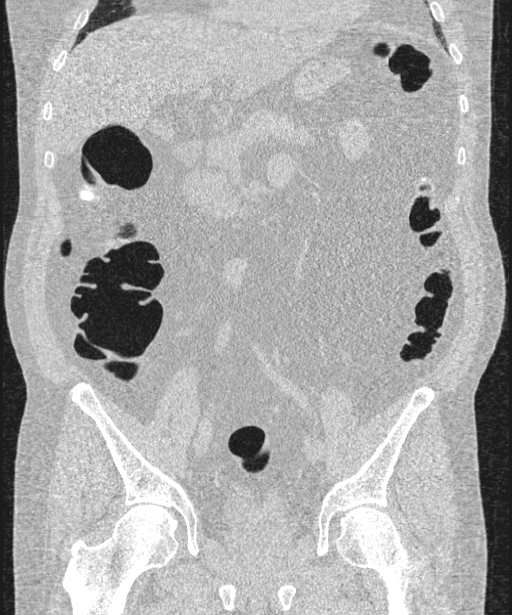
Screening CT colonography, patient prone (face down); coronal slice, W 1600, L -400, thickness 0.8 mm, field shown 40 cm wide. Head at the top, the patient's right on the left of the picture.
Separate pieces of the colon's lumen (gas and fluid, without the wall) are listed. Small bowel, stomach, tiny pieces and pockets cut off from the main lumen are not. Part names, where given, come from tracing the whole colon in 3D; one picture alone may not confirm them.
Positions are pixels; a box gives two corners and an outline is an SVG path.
The open lumen of the colon shows in 12 places.
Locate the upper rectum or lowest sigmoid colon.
Near the midline, outline M245 427H255L260 429L264 434L263 441L254 456L256 458L258 455L261 456L263 454H267L268 456L262 468L255 471L247 470L248 469L243 465L246 459L234 453L229 447L231 435Z, 2.3 cm wide, filled with gas.
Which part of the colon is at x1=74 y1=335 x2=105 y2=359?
Ascending colon, 1.1 cm wide, no fluid.
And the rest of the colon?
Ascending colon, on the patient's right, x1=71 y1=241 x2=163 y2=356, 4.4 cm wide, gas only.
Ascending colon near the right colic (hepatic) flexure, on the patient's right, x1=80 y1=186 x2=93 y2=200, 0.7 cm wide, filled with fluid, tagged (580 HU).
Right colic (hepatic) flexure, on the patient's right, x1=82 y1=126 x2=151 y2=189, 4.0 cm wide, filled with gas.
Right colic (hepatic) flexure, on the patient's right, x1=82 y1=158 x2=88 y2=178, 0.5 cm wide, no fluid.
Ascending colon running into the cecum, on the patient's right, x1=107 y1=362 x2=136 y2=379, 1.3 cm wide, no fluid.
Splenic flexure, on the patient's left, x1=375 y1=44 x2=387 y2=54, 0.7 cm wide, gas only.
Splenic flexure, on the patient's left, x1=389 y1=45 x2=430 y2=90, 2.3 cm wide, gas-filled, no fluid.
Descending colon, on the patient's left, outline M435 272L438 274L446 272L451 285V291L448 294L450 295L443 300L447 304L441 324L435 330L439 335L432 338L435 341L430 344L428 352L421 357L406 360L401 356L404 354L401 352L405 345L412 344L408 339L409 336L417 333L423 334L427 331L424 325L416 322L415 308L424 297L434 296V293L425 289L424 284L427 278Z, 2.1 cm wide, gas-filled, no fluid.
Descending colon, on the patient's left, outline M420 197H425L427 199V205L430 211L437 209L439 217L430 226L418 231L412 228L409 217L415 202Z, 1.7 cm wide, gas-filled, no fluid.
Descending colon, on the patient's left, x1=420 y1=232 x2=439 y2=246, 0.9 cm wide, filled with gas.